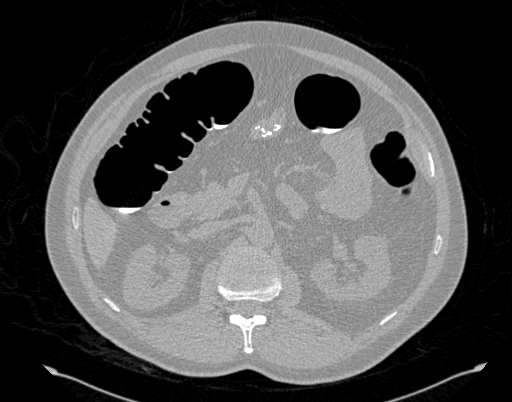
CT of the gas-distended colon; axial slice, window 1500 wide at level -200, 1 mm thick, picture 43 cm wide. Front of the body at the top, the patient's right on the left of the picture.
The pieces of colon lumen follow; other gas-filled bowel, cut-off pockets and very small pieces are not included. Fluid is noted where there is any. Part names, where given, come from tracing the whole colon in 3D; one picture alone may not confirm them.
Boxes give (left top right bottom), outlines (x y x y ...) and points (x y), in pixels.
Patient supine: fluid settles along the back wall.
The slice lies about 12 cm above the iliac crests. 3 separate pieces of colon lumen.
Transverse colon running into the hepatic flexure, on the patient's right, at outline (225 61 241 64 248 70 253 84 248 102 227 123 216 123 211 115 207 127 197 119 205 130 197 141 181 131 180 135 192 148 187 156 176 156 181 164 174 169 153 163 155 169 167 176 159 189 152 190 137 210 122 213 110 209 100 199 94 181 107 151 115 145 123 147 120 140 127 135 130 124 138 127 138 119 150 123 143 113 151 112 147 104 157 93 170 99 164 91 167 84): 4.9 cm wide, under 5% fluid, tagged bright, near 930 HU, up to 7 mm deep, fluid at (109 206 139 213). Transverse colon, on the patient's left, at (295 74 359 133): 4.7 cm wide, about 5% fluid, contrast-tagged, about 760 HU, up to 7 mm deep, fluid at (312 126 340 133). Descending colon, on the patient's left, at outline (390 132 397 132 402 136 404 147 397 158 407 159 414 170 413 178 399 186 391 184 377 170 371 159 371 152 374 147 383 143): 2.3 cm wide.